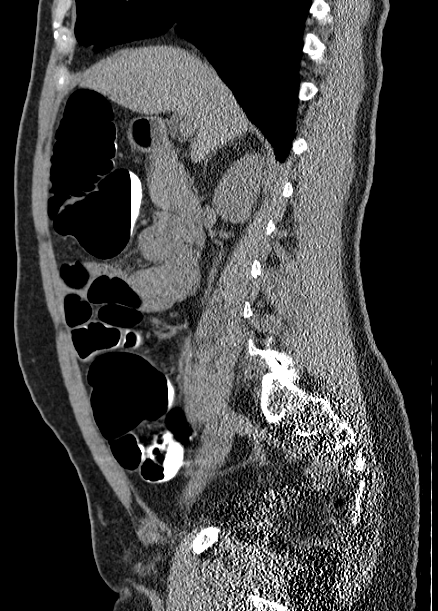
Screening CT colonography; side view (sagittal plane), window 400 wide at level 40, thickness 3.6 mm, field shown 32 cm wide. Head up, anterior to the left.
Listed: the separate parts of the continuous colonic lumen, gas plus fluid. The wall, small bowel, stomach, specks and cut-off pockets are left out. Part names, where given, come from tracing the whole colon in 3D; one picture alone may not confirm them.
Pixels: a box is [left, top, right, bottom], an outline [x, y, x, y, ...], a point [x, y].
The fluid lies against the back wall of the bowel, so the patient is supine (face up).
The plane lies 4 cm right of the midline. The open lumen of the colon shows in 4 places.
Transverse colon at outline [84, 90, 103, 98, 111, 112, 111, 118, 98, 120, 110, 122, 114, 129, 110, 141, 113, 155, 102, 159, 110, 161, 111, 166, 104, 173, 91, 175, 96, 178, 88, 181, 89, 189, 74, 186, 79, 195, 62, 192, 67, 196, 60, 200, 52, 214, 52, 200, 57, 195, 52, 159, 58, 131, 69, 100]: 3.7 cm wide, no fluid. Transverse colon running into the right colic (hepatic) flexure at outline [121, 170, 133, 174, 140, 185, 133, 229, 119, 252, 97, 256, 70, 230, 63, 234, 54, 223, 67, 208, 100, 193, 103, 181]: 4.0 cm wide, fluid fills about 10%, tagged (1130 HU), up to 9 mm deep, fluid at [129, 173, 140, 225]. Cecum at [89, 354, 171, 436]: 4.6 cm wide, a little fluid, tagged (610 HU), up to 4 mm deep, fluid at [166, 382, 171, 402]. Sigmoid colon at [170, 415, 186, 436]: 0.7 cm wide, gas only.